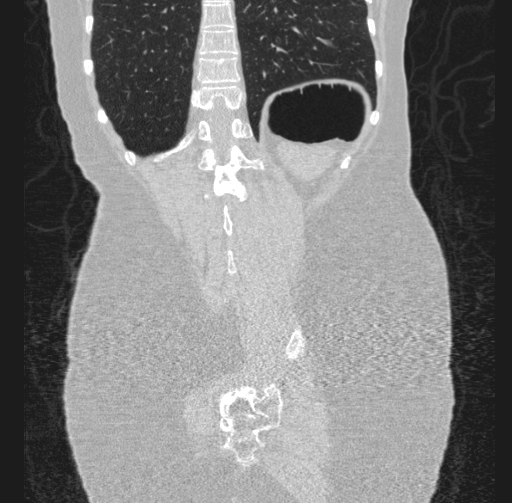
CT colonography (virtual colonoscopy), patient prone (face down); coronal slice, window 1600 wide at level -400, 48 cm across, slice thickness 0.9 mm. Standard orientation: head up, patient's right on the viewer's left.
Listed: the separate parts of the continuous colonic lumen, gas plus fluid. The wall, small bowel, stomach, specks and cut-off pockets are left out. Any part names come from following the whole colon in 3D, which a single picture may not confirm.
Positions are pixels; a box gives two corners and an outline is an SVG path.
Colon lumen: one piece.
| Part | Side | Place | Width | Content |
| --- | --- | --- | --- | --- |
| loop of colon | on the patient's left | x1=269 y1=84 x2=363 y2=142 | 4.8 cm | filled with gas |